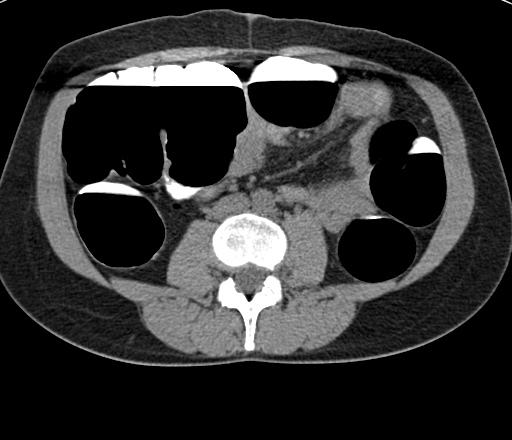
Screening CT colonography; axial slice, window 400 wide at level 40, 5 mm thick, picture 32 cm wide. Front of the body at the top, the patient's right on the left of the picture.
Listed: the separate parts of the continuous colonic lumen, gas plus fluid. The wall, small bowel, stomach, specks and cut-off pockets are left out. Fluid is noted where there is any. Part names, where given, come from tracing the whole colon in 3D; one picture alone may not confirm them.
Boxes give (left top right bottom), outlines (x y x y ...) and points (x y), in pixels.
Position: prone (face down), as the fluid layers on the front side.
Level: about 3 cm above the top of the iliac crests. 5 separate pieces of colon lumen.
| Part | Side | Place | Width | Content |
| --- | --- | --- | --- | --- |
| cecum near the ascending colon | on the patient's right | (64 63 245 184) | 5.1 cm | about 15% fluid, contrast-tagged, about 660 HU, up to 16 mm deep, fluid at (88 63 240 88) |
| ascending colon | on the patient's right | (75 183 162 265) | 4.4 cm | fluid fills about 10%, tagged (410 HU), up to 10 mm deep, fluid at (80 183 140 198) |
| transverse colon | on the patient's left | (249 56 335 125) | 4.1 cm | 40% of it is fluid, tagged (500 HU), up to 19 mm deep, fluid at (249 56 335 85) |
| descending colon | on the patient's left | (340 220 413 280) | 3.6 cm | gas |
| transverse colon | on the patient's left | (371 125 444 224) | 3.2 cm | about 5% fluid, tagged (390 HU), up to 12 mm deep, fluid at (412 137 440 155) |